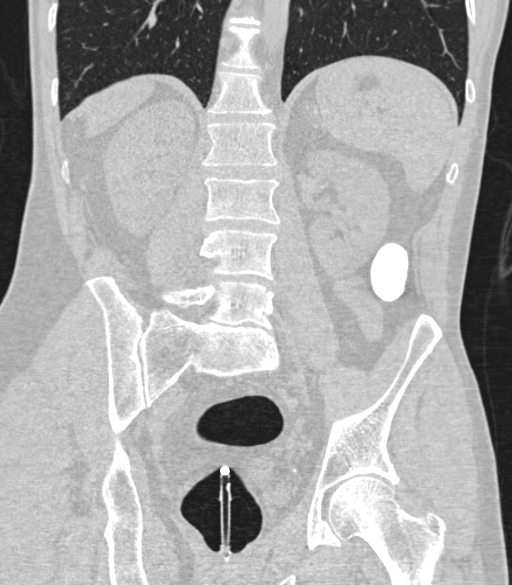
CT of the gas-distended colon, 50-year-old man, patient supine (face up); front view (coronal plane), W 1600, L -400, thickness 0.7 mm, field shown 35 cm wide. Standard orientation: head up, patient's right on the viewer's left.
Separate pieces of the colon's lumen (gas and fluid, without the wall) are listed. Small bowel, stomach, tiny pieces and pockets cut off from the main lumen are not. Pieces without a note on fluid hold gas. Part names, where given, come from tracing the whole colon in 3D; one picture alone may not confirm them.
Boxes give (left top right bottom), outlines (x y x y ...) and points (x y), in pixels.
Colon lumen: 5 pieces.
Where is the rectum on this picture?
Outline (218 469 219 489 216 498 219 502 220 543 219 549 214 550 209 547 201 532 186 519 181 508 185 497 197 483), 2.5 cm wide; near the midline, outline (230 468 242 483 245 491 252 497 261 516 260 528 256 536 247 541 237 551 232 551 230 544 231 501 233 499 231 482 229 481 231 477), 2.0 cm wide.
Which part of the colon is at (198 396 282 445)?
Upper rectum or lowest sigmoid colon, 3.3 cm wide.
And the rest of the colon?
Loop of colon, on the patient's right, (223 476 227 531), 0.2 cm wide, gas-filled; some tagged residue lies along the wall.
Descending colon, on the patient's left, (371 244 406 299), 2.1 cm wide, filled with fluid, contrast-tagged, about 990 HU.